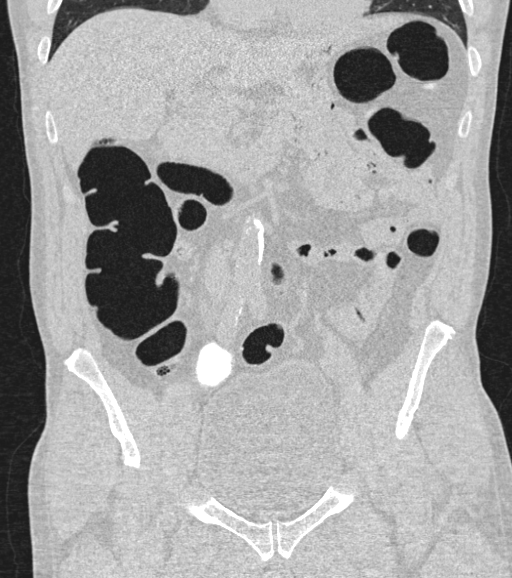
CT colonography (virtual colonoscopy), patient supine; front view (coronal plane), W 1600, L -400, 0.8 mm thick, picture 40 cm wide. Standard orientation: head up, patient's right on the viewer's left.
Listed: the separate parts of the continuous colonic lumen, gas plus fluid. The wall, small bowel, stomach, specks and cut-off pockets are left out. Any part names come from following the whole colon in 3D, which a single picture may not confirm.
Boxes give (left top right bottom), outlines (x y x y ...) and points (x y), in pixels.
The open lumen of the colon shows in 8 places.
1. Ascending colon near the right colic (hepatic) flexure, on the patient's right: (78 147 177 338); 4.9 cm wide; gas-filled, no fluid.
2. Cecum near the ascending colon, on the patient's right: outline (173 322 180 322 185 329 183 343 179 351 155 364 149 365 143 363 136 354 139 344); 2.3 cm wide; filled with gas.
3. Cecum, on the patient's right: (196 343 231 385); 2.6 cm wide; filled with fluid, tagged (760 HU).
4. Sigmoid colon, near the midline: outline (274 324 278 329 282 330 283 335 281 342 275 346 267 342 265 344 264 349 269 356 262 362 248 362 243 355 245 348 243 344 247 337 256 329); 1.6 cm wide; gas-filled, no fluid.
5. Descending colon, on the patient's left: (334 49 394 101); 3.9 cm wide; filled with gas.
6. Descending colon, on the patient's left: outline (382 109 393 110 402 120 418 123 427 130 429 134 427 140 433 143 434 148 418 165 407 166 404 154 394 156 389 154 371 131 369 120); 2.8 cm wide; filled with gas.
7. Left colic (splenic) flexure, on the patient's left: (387 22 447 79); 3.5 cm wide; gas-filled, no fluid.
8. Descending colon, on the patient's left: (408 230 437 255); 1.9 cm wide; gas-filled, no fluid.